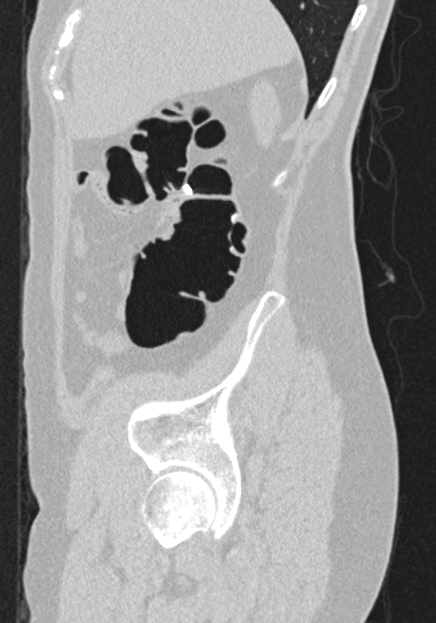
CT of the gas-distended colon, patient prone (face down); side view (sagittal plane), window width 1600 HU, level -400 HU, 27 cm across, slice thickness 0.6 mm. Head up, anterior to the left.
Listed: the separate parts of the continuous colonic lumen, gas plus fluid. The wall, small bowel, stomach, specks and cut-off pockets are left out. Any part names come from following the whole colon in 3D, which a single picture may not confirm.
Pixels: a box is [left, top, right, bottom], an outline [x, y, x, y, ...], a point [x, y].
The plane lies 9 cm right of the midline. Colon lumen: 6 pieces.
| Part | Place | Width | Content |
| --- | --- | --- | --- |
| transverse colon | [107, 147, 147, 202] | 1.9 cm | gas only |
| cecum near the ascending colon | outline [190, 200, 230, 201, 234, 207, 230, 223, 239, 223, 245, 229, 240, 239, 244, 250, 233, 245, 229, 229, 228, 251, 239, 260, 235, 271, 226, 271, 232, 282, 223, 295, 211, 301, 203, 289, 197, 295, 182, 289, 177, 292, 181, 297, 202, 302, 201, 324, 156, 346, 140, 346, 130, 337, 126, 324, 127, 298, 138, 255, 144, 260, 147, 256, 143, 249, 149, 243, 170, 240, 174, 225, 183, 219, 180, 207] | 4.0 cm | filled with gas |
| transverse colon near the hepatic flexure | outline [149, 119, 160, 119, 167, 123, 186, 122, 191, 128, 185, 146, 185, 163, 176, 168, 185, 173, 182, 182, 177, 187, 167, 181, 167, 186, 164, 184, 161, 188, 166, 195, 160, 200, 147, 178, 147, 152, 134, 149, 131, 144, 135, 134, 148, 136, 147, 130, 140, 128, 139, 124] | 2.5 cm | gas-filled, no fluid |
| ascending colon near the cecum | [184, 165, 230, 193] | 1.7 cm | 5% of it is fluid, contrast-tagged, about 2730 HU, up to 7 mm deep, fluid at [184, 184, 194, 193] |
| hepatic flexure | [193, 110, 208, 123] | 0.7 cm | gas-filled, no fluid |
| ascending colon near the hepatic flexure | [195, 120, 224, 147] | 1.4 cm | gas-filled, no fluid |